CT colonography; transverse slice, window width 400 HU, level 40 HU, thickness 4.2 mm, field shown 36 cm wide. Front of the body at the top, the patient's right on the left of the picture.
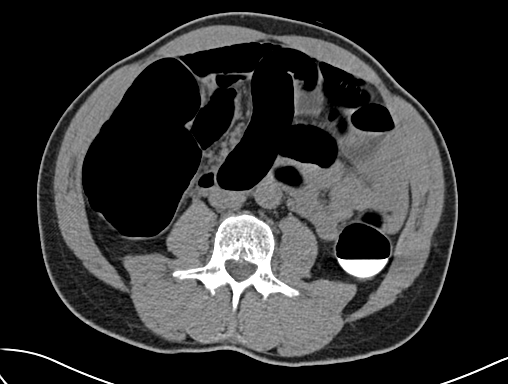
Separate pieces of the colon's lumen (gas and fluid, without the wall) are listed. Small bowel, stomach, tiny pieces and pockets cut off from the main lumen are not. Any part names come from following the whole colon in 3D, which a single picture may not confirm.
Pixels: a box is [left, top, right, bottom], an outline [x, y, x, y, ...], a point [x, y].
Patient supine: fluid settles along the posterior wall.
Height: about 3 cm above the top of the iliac crests. The open lumen of the colon shows in 3 places.
| Part | Side | Place | Width | Content |
| --- | --- | --- | --- | --- |
| cecum near the ascending colon | on the patient's right | [83, 59, 200, 235] | 6.7 cm | gas-filled, no fluid |
| transverse colon | on the patient's left | [336, 85, 357, 104] | 0.8 cm | no fluid |
| descending colon | on the patient's left | [337, 225, 388, 277] | 3.4 cm | about 35% fluid, contrast-tagged, about 600 HU, up to 15 mm deep, fluid at [339, 257, 386, 277] |